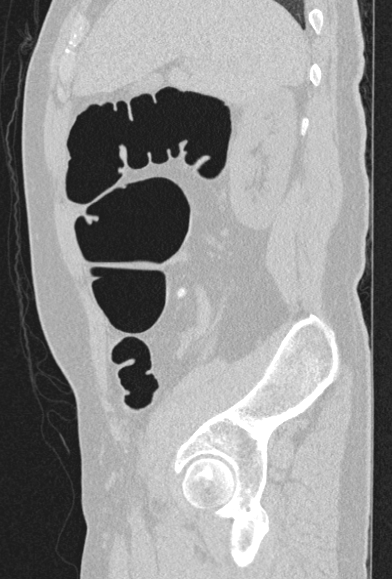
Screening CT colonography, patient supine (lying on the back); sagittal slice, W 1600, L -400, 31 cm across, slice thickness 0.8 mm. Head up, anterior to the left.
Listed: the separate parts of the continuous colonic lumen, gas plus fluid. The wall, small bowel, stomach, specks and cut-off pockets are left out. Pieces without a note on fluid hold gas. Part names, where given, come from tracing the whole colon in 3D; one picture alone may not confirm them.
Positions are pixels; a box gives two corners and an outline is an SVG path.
The plane lies 7 cm right of the midline. The open lumen of the colon shows in 4 places.
Transverse colon running into the hepatic flexure at outline M166 87L216 98L228 109L230 131L224 164L218 173L206 177L199 172L211 158L208 154L191 164L186 162V138L177 143L176 156L167 148V159L158 163L152 161L148 151L147 163L136 168L128 164L127 148L122 142L117 147L123 164L117 167L120 176L111 186L85 203L70 199L66 179L72 157L67 143L77 117L90 106L101 107L107 102L116 112L118 101H123L132 122L131 100L148 94L156 104V93Z: 3.9 cm wide. Stretch from the ascending colon to the cecum at x1=75 y1=177 x2=189 y2=262: 6.1 cm wide. Cecum at x1=92 y1=267 x2=168 y2=332: 4.7 cm wide, a little fluid, up to 3 mm deep, fluid at x1=165 y1=284 x2=168 y2=302. Sigmoid colon at outline M127 337L140 340L148 349L150 367L144 373L151 374L157 383V387L152 391L150 402L138 408L131 407L125 402V397L131 391L125 388L119 376L122 368L133 365L136 360L129 358L117 363L112 359L114 347Z: 1.9 cm wide.